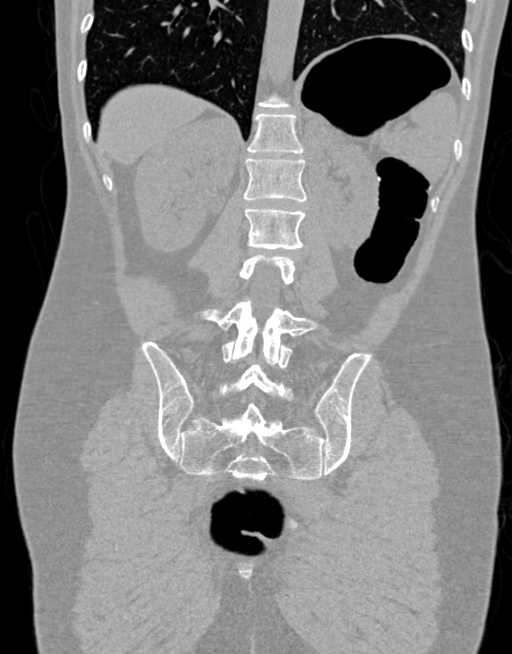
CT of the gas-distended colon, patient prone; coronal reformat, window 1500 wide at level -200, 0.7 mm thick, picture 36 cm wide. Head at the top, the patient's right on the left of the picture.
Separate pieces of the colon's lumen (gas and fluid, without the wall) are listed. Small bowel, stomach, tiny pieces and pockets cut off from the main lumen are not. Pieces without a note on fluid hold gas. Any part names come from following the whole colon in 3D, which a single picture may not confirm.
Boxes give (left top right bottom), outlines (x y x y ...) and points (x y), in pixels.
The open lumen of the colon shows in 2 places.
Rectosigmoid region, near the midline, at (211 491 283 554): 2.8 cm wide. Descending colon, on the patient's left, at outline (385 158 400 160 413 168 428 186 424 190 427 196 423 212 413 218 418 223 415 239 393 277 379 282 361 277 354 260 357 250 371 236 380 209 382 179 377 165): 3.2 cm wide.